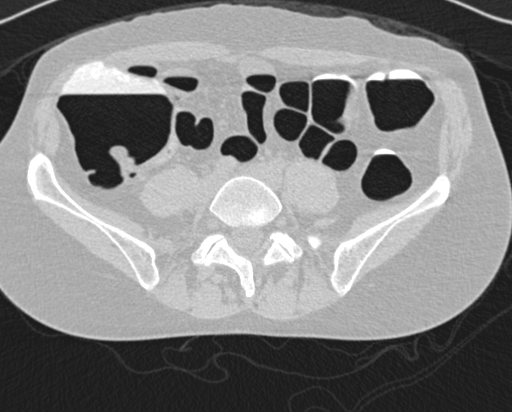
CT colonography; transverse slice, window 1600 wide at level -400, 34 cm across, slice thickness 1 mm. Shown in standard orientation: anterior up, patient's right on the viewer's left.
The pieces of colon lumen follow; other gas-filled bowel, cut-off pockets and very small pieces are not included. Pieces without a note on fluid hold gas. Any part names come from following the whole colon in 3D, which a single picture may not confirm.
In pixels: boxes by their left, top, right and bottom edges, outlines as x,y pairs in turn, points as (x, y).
Position: prone, as the fluid layers on the anterior side.
Level: about 2 cm below the iliac crests. The open lumen of the colon shows in 4 places.
Cecum, on the patient's right, at (l=58, t=63, r=171, b=187): 5.2 cm wide, fluid fills about 25%, tagged bright, near 310 HU, up to 22 mm deep, fluid at (l=59, t=63, r=165, b=96). Transverse colon, on the patient's left, at (l=312, t=74, r=350, b=132): 2.2 cm wide, about 10% fluid, tagged (590 HU), up to 6 mm deep, fluid at (l=317, t=74, r=350, b=82). Junction of the sigmoid and descending colon, on the patient's left, at (l=362, t=155, r=410, b=199): 2.6 cm wide, gas, with bright residue at its wall. Transverse colon, on the patient's left, at (l=367, t=70, r=433, b=130): 3.7 cm wide, fluid fills about 15%, tagged (830 HU), up to 8 mm deep, fluid at (l=369, t=70, r=419, b=81).
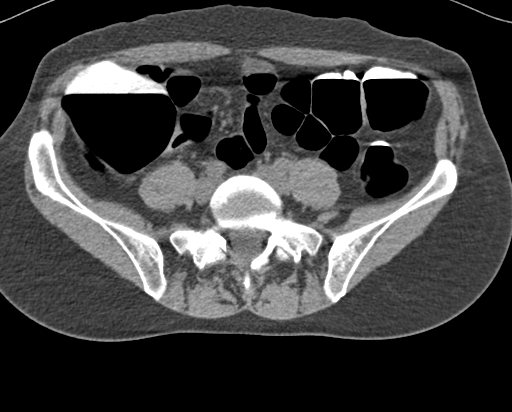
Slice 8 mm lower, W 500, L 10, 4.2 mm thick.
Colon lumen: 4 pieces.
Cecum, on the patient's right, at (l=63, t=62, r=172, b=172): 5.7 cm wide, 25% of it is fluid, tagged bright, near 320 HU, up to 23 mm deep, fluid at (l=64, t=62, r=163, b=96). Transverse colon, on the patient's left, at (l=313, t=71, r=360, b=133): 2.9 cm wide, 10% of it is fluid, contrast-tagged, about 700 HU, up to 8 mm deep, fluid at (l=318, t=71, r=360, b=82). Transverse colon, on the patient's left, at (l=363, t=68, r=426, b=129): 3.4 cm wide, fluid fills about 15%, contrast-tagged, about 810 HU, up to 9 mm deep, fluid at (l=363, t=68, r=415, b=81). Junction of the sigmoid and descending colon, on the patient's left, at outline (372,147,388,148,390,155,386,158,386,161,397,169,401,168,404,170,405,180,397,188,381,194,376,194,371,191,374,178,364,168,364,165,367,153): 1.7 cm wide.
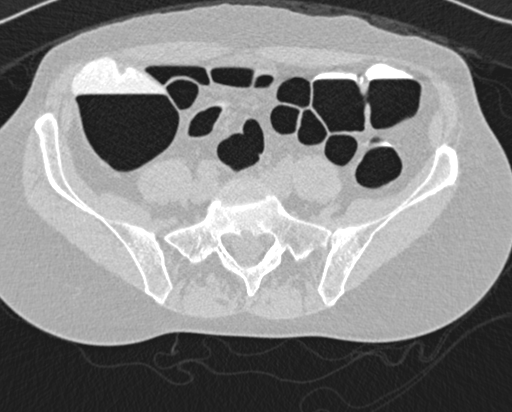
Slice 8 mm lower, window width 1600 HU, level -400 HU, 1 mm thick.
4 separate pieces of colon lumen.
Cecum, on the patient's right, at (l=75, t=61, r=178, b=170): 5.8 cm wide, fluid fills about 30%, tagged bright, near 350 HU, up to 24 mm deep, fluid at (l=75, t=61, r=162, b=97). Transverse colon, on the patient's left, at (l=313, t=73, r=363, b=131): 3.0 cm wide, fluid fills about 10%, tagged bright, near 720 HU, up to 8 mm deep, fluid at (l=316, t=73, r=361, b=84). Junction of the sigmoid and descending colon, on the patient's left, at (l=356, t=148, r=401, b=186): 2.3 cm wide. Transverse colon, on the patient's left, at (l=367, t=65, r=419, b=128): 3.3 cm wide, about 20% fluid, tagged bright, near 890 HU, up to 11 mm deep, fluid at (l=369, t=65, r=411, b=81).